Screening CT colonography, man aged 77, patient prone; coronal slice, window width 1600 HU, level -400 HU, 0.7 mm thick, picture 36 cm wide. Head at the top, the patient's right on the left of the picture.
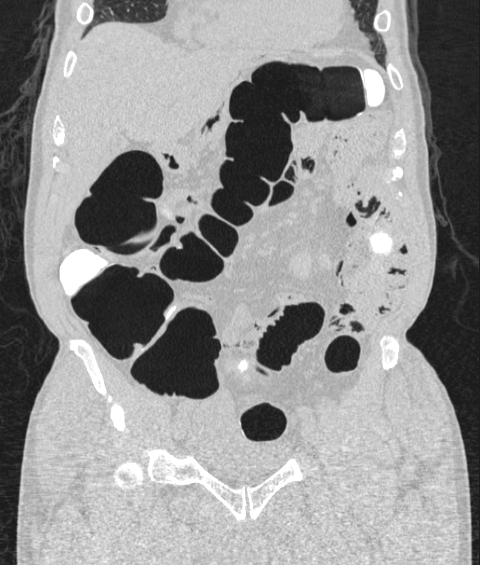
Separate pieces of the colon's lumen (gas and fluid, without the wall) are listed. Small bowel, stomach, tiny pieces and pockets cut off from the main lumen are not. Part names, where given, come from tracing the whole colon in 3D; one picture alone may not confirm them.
In pixels: boxes by their left, top, right and bottom edges, outlines as x,y pairs in turn, points as (x, y).
The open lumen of the colon shows in 11 places.
1. Ascending colon, on the patient's right: outline (81,249,88,250,95,254,105,260,106,264,101,266,72,293,67,293,61,281,60,268,71,253); 2.3 cm wide; filled with fluid, contrast-tagged, about 1190 HU.
2. Ascending colon, on the patient's right: outline (113,265,134,267,138,278,153,274,172,290,172,299,163,309,163,321,156,331,146,343,133,342,131,353,123,358,108,352,92,333,90,322,76,313,71,301); 5.2 cm wide; gas-filled; some tagged residue lies along the wall.
3. Transverse colon near the right colic (hepatic) flexure, on the patient's right: (l=75, t=151, r=162, b=253); 4.3 cm wide; gas only.
4. Cecum near the ascending colon, on the patient's right: (l=131, t=308, r=220, b=398); 4.6 cm wide; gas-filled, no fluid.
5. Transverse colon, near the midline: (l=160, t=233, r=222, b=280); 2.8 cm wide; gas only.
6. Transverse colon, near the midline: outline (206,215,224,222,235,231,237,241,232,251,227,256,223,256,202,234,199,222,202,217); 1.9 cm wide; filled with gas.
7. Transverse colon near the left colic (splenic) flexure, on the patient's left: outline (278,61,319,71,328,67,371,69,380,75,384,93,378,105,365,106,348,118,324,117,313,121,300,109,294,122,281,111,290,129,292,147,287,161,277,179,259,176,268,185,268,193,257,205,244,200,252,215,235,224,212,206,214,194,224,188,220,169,226,161,234,161,233,156,226,154,227,129,232,122,244,121,232,117,230,98,242,82,253,82,254,71); 4.3 cm wide; fluid fills about 5%, contrast-tagged, about 980 HU, fluid at (l=355, t=68, r=384, b=106).
8. Sigmoid colon, on the patient's left: (l=241, t=403, r=285, b=440); 2.6 cm wide; gas-filled, no fluid.
9. Sigmoid colon, on the patient's left: outline (306,303,316,303,322,309,322,322,318,331,298,343,289,362,283,363,280,369,264,365,258,360,257,350,264,333,268,331,267,328,276,325,276,320,284,315,286,306); 2.6 cm wide; filled with gas.
10. Sigmoid colon, on the patient's left: (l=325, t=336, r=359, b=371); 2.4 cm wide; no fluid.
11. Descending colon, on the patient's left: (l=371, t=233, r=391, b=252); 1.4 cm wide; filled with fluid, contrast-tagged, about 910 HU.